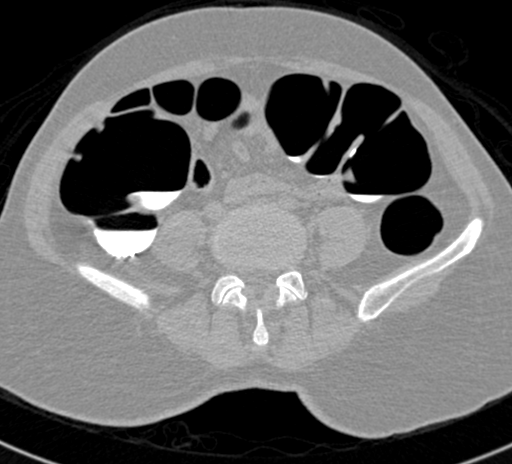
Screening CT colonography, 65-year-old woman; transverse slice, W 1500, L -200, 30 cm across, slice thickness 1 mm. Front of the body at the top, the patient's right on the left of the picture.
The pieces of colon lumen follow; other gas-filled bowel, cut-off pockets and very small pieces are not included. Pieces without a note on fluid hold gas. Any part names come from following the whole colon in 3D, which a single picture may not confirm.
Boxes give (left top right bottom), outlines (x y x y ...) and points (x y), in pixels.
Patient supine (lying on the back): fluid settles along the back wall.
Height: about 1 cm below the top of the iliac crests. Colon lumen: 4 pieces.
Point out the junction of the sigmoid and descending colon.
On the patient's left, (381 196 442 254), 3.1 cm wide.
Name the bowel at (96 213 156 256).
Cecum-ascending junction, 2.4 cm wide, about 65% fluid, tagged bright, near 970 HU, up to 18 mm deep, fluid at (97 227 155 256).
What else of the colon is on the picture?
Cecum, on the patient's right, (60 111 189 215), 4.7 cm wide, about 5% fluid, tagged (930 HU), up to 12 mm deep, fluid at (132 189 180 209).
Transverse colon, on the patient's left, outline (294 74 319 78 328 94 331 82 340 87 322 136 324 140 341 124 343 103 353 85 380 86 394 94 400 103 382 125 405 113 425 143 430 162 426 181 414 190 385 193 372 201 348 195 344 182 353 184 357 180 350 166 342 170 364 141 363 133 351 141 328 176 315 177 306 166 320 138 301 154 299 161 289 159 266 118 266 107 275 82), 4.0 cm wide, under 5% fluid, contrast-tagged, about 860 HU, up to 6 mm deep, fluid at (287 154 302 161) and (348 192 384 201).